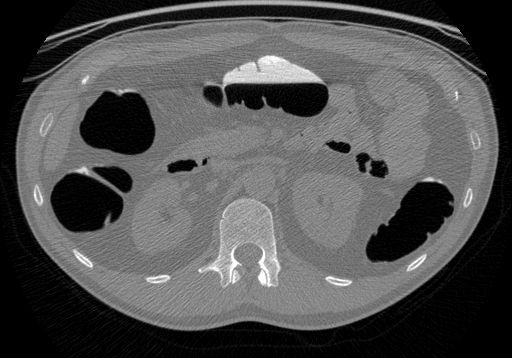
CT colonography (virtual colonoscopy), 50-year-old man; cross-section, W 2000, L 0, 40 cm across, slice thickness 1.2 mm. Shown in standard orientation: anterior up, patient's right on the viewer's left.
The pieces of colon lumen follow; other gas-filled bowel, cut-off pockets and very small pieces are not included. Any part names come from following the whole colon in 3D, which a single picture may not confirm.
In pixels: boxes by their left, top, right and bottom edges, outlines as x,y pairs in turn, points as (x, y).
Position: prone (lying on the front), as the fluid layers on the anterior side.
Height: about 12 cm above the iliac crests. 6 separate pieces of colon lumen.
1. Ascending colon near the hepatic flexure, on the patient's right: (l=51, t=174, r=122, b=230); 4.2 cm wide; gas-filled; some tagged residue lies along the wall.
2. Transverse colon, on the patient's right: (l=80, t=89, r=154, b=154); 4.3 cm wide; a little fluid, contrast-tagged, about 370 HU, up to 5 mm deep, fluid at (l=117, t=89, r=134, b=94).
3. Hepatic flexure, on the patient's right: outline (111,167,123,170,130,177,131,183,128,190,121,190,94,169); 1.3 cm wide; filled with gas.
4. Transverse colon, on the patient's right: (l=204, t=87, r=221, b=104); 1.1 cm wide; gas only.
5. Transverse colon, near the midline: (l=221, t=55, r=327, b=116); 3.6 cm wide; 45% of it is fluid, tagged bright, near 670 HU, up to 26 mm deep, fluid at (l=221, t=55, r=322, b=87).
6. Descending colon, on the patient's left: outline (418,183,444,186,453,199,447,201,452,207,451,213,443,217,435,231,427,231,423,242,411,251,392,260,369,258,366,249,372,235,378,233,381,225,389,225,403,198); 3.5 cm wide; gas-filled; some tagged residue lies along the wall.